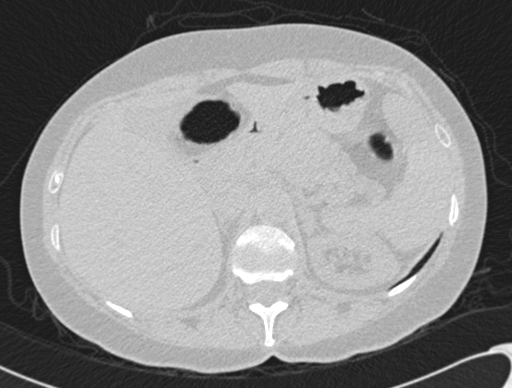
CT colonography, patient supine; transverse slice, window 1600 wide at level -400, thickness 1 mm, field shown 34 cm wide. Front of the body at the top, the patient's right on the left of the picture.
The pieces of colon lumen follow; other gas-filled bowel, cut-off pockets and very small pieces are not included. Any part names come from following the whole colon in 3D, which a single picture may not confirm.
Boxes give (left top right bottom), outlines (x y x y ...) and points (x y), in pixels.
Level: about 14 cm above the iliac crests. The open lumen of the colon shows in 2 places.
1. Transverse colon near the right colic (hepatic) flexure, on the patient's right: (181 101 238 142); 2.7 cm wide; filled with gas.
2. Splenic flexure, on the patient's left: (372 136 390 157); 0.8 cm wide; filled with gas.